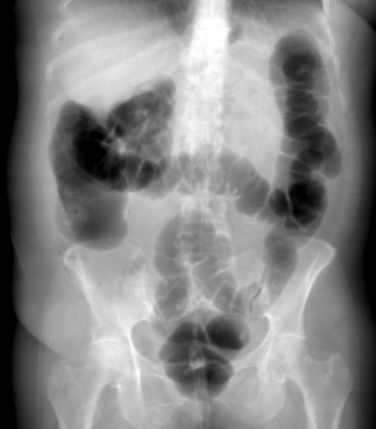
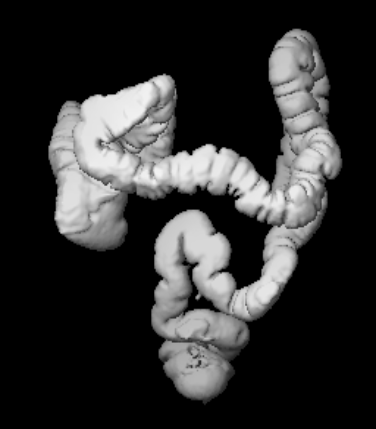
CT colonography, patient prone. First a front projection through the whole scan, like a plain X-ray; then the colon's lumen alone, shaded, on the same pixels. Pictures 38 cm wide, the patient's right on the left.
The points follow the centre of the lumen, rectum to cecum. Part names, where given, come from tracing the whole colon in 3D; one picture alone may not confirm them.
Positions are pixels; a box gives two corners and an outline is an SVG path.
Rectum: (x=209, y=395) to (x=209, y=378) to (x=184, y=358) to (x=192, y=345).
Rectosigmoid region: (x=192, y=345) to (x=222, y=343) to (x=232, y=334).
Sigmoid colon: (x=232, y=334) to (x=199, y=326) to (x=166, y=321) to (x=172, y=291) to (x=175, y=255) to (x=193, y=227) to (x=209, y=260) to (x=221, y=293) to (x=252, y=297) to (x=269, y=294).
Sigmoid-descending junction: (x=269, y=294) to (x=284, y=262) to (x=283, y=241) to (x=299, y=231).
Descending colon: (x=299, y=231) to (x=316, y=201) to (x=292, y=203) to (x=296, y=170) to (x=305, y=134) to (x=310, y=95) to (x=305, y=69).
Left colic (splenic) flexure: (x=305, y=69) to (x=299, y=55) to (x=285, y=79) to (x=291, y=89).
Transverse colon: (x=291, y=89) to (x=305, y=126) to (x=322, y=148) to (x=306, y=172) to (x=302, y=204) to (x=265, y=202) to (x=237, y=175) to (x=200, y=169) to (x=162, y=180) to (x=126, y=174) to (x=95, y=158) to (x=101, y=124) to (x=133, y=103) to (x=158, y=104) to (x=133, y=125) to (x=137, y=116) to (x=159, y=140) to (x=139, y=165) to (x=126, y=167).
Right colic (hepatic) flexure: (x=126, y=167) to (x=96, y=145) to (x=88, y=149) to (x=85, y=154).
Upper cecum or lowest ascending colon: (x=85, y=154) to (x=79, y=166).
Cecum: (x=79, y=166) to (x=85, y=201) to (x=91, y=208).
Centerline length 180 cm. Lumen volume: 2,000 mL gas, 40 mL fluid. Widest in the cecum, 4.9 cm. The splenic flexure is 18 cm and the hepatic flexure 10 cm above the top of the iliac crests.